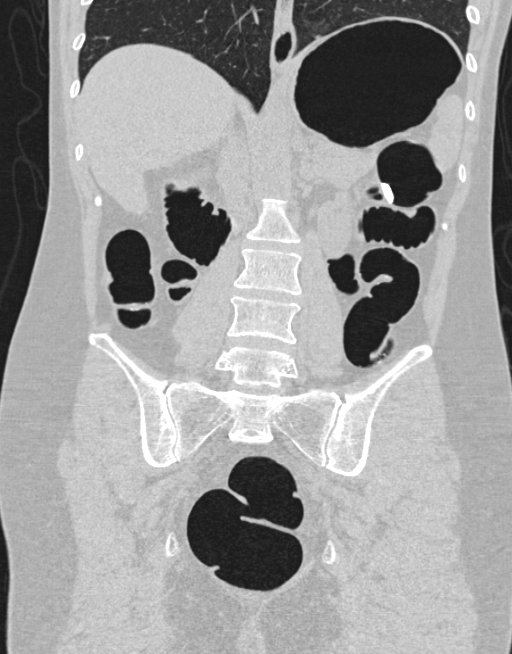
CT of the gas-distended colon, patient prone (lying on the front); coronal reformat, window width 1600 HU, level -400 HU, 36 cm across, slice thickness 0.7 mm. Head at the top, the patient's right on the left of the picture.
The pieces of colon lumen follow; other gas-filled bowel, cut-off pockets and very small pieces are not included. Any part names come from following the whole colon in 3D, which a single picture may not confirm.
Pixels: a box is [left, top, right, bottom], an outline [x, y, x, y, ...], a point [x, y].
5 separate pieces of colon lumen.
1. Hepatic flexure running into the ascending colon, on the patient's right: [106, 230, 153, 303]; 3.1 cm wide; filled with gas.
2. Ascending colon near the cecum, on the patient's right: [118, 309, 149, 327]; 1.1 cm wide; no fluid.
3. Rectum near the sigmoid colon, across the midline: [187, 457, 302, 589]; 4.5 cm wide; no fluid.
4. Descending colon near the sigmoid colon, on the patient's left: outline [384, 248, 397, 251, 402, 259, 415, 266, 418, 287, 412, 305, 399, 319, 387, 323, 379, 345, 368, 354, 372, 363, 356, 365, 345, 352, 344, 326, 358, 301, 373, 297, 371, 290, 375, 285, 394, 279, 384, 272, 366, 281, 360, 271, 369, 251]; 2.9 cm wide; no fluid.
5. Descending colon, on the patient's left: [378, 141, 441, 206]; 3.4 cm wide; gas, with bright residue at its wall.